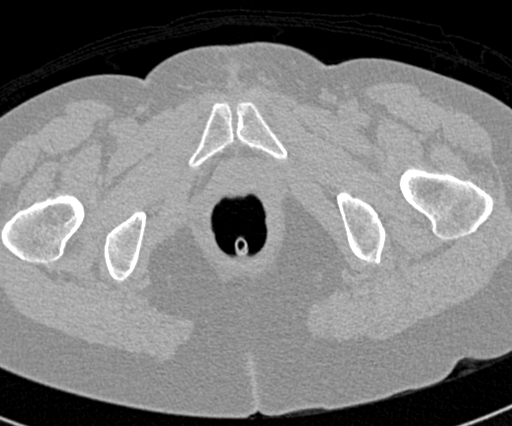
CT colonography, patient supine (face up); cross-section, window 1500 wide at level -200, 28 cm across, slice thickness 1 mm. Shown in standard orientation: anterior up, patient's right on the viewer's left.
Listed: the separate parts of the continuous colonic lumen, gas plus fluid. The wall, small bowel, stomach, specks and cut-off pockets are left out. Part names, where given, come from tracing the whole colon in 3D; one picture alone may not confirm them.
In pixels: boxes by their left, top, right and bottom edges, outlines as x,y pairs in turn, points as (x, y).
The slice lies about 16 cm below the top of the iliac crests. The open lumen of the colon shows in one place.
Rectum at (l=212, t=196, r=265, b=254): 2.0 cm wide, gas-filled, no fluid.